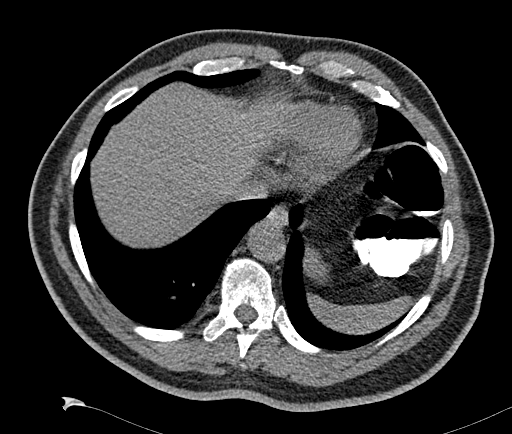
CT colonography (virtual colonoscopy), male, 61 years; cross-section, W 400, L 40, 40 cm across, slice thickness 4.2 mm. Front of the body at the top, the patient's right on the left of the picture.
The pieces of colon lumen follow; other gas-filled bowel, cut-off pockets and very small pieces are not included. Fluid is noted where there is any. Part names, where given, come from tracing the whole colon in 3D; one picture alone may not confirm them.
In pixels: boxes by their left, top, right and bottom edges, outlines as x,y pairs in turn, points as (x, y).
The fluid lies against the posterior wall of the bowel, so the patient is supine.
Level: about 20 cm above the top of the iliac crests. 2 separate pieces of colon lumen.
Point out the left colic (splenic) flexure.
Descending colon running into the left colic (splenic) flexure, on the patient's left, (l=357, t=215, r=429, b=276), 3.2 cm wide, about 65% fluid, tagged bright, near 600 HU, up to 34 mm deep, fluid at (l=357, t=234, r=428, b=276); on the patient's left, outline (408,146,422,150,434,165,431,169,438,175,442,192,438,212,419,214,415,209,404,206,383,192,375,181,376,175,383,170,393,187,398,189,394,178,396,163,393,154), 3.3 cm wide, fluid fills about 5%, tagged bright, near 530 HU, up to 4 mm deep, fluid at (l=416, t=210, r=438, b=214).